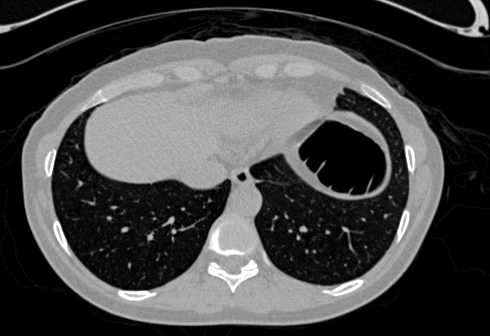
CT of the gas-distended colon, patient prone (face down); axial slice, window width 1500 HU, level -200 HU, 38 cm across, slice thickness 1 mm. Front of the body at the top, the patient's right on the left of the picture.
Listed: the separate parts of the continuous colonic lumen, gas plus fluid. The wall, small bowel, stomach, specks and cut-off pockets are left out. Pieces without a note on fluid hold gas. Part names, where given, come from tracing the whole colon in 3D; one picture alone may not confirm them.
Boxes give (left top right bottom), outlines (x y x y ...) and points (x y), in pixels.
The slice lies about 24 cm above the top of the iliac crests. The open lumen of the colon shows in one place.
1. Splenic flexure, on the patient's left: (299 121 385 194); 4.0 cm wide.